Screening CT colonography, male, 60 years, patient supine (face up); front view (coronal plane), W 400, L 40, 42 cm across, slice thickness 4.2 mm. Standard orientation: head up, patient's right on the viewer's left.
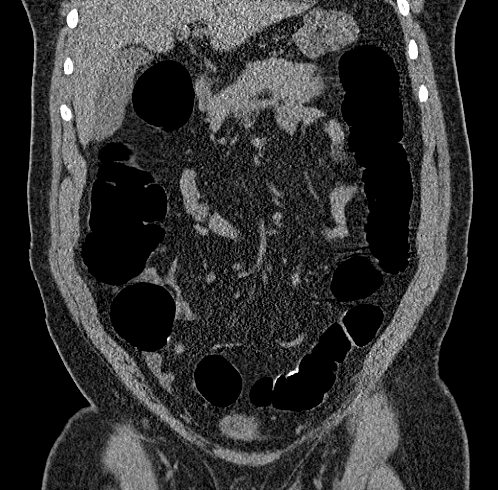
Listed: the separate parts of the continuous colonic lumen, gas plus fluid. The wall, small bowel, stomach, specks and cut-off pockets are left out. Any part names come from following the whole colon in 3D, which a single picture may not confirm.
Pixels: a box is [left, top, right, bottom], an outline [x, y, x, y, ...], a point [x, y].
11 separate pieces of colon lumen.
1. Ascending colon, on the patient's right: [84, 164, 165, 283]; 4.7 cm wide; gas-filled, no fluid.
2. Ascending colon, on the patient's right: [103, 147, 122, 159]; 1.0 cm wide; gas-filled, no fluid.
3. Cecum, on the patient's right: [112, 284, 173, 349]; 4.8 cm wide; filled with gas.
4. Right colic (hepatic) flexure, on the patient's right: [133, 62, 193, 124]; 4.6 cm wide; filled with gas.
5. Sigmoid colon, on the patient's right: [196, 357, 240, 405]; 3.3 cm wide; no fluid.
6. Sigmoid colon, near the midline: [252, 379, 271, 404]; 1.5 cm wide; gas-filled, no fluid.
7. Sigmoid colon, on the patient's left: outline [334, 325, 340, 328, 349, 347, 344, 350, 340, 361, 334, 357, 331, 359, 335, 367, 325, 364, 334, 377, 330, 386, 321, 392, 320, 401, 311, 407, 278, 407, 274, 403, 278, 379, 283, 377, 286, 383, 289, 377, 299, 373, 307, 356, 315, 358, 318, 354, 314, 351]; 2.9 cm wide; gas-filled; some tagged residue lies along the wall.
8. Sigmoid colon near the descending colon, on the patient's left: [332, 260, 380, 299]; 2.9 cm wide; filled with gas.
9. Descending colon running into the splenic flexure, on the patient's left: outline [365, 47, 377, 49, 389, 58, 397, 81, 394, 82, 401, 125, 400, 138, 393, 145, 400, 145, 404, 153, 411, 188, 405, 225, 370, 221, 369, 206, 378, 198, 368, 197, 365, 191, 368, 180, 364, 172, 368, 168, 356, 157, 360, 150, 353, 149, 350, 142, 354, 126, 343, 115, 348, 88, 341, 76, 341, 59]; 4.5 cm wide; gas-filled, no fluid.
10. Sigmoid colon, on the patient's left: [345, 306, 381, 344]; 2.4 cm wide; no fluid.
11. Descending colon, on the patient's left: [367, 227, 407, 271]; 2.3 cm wide; no fluid.